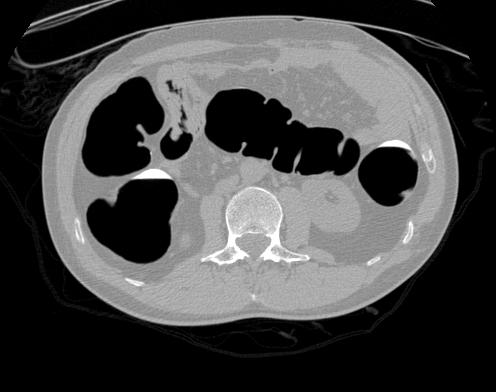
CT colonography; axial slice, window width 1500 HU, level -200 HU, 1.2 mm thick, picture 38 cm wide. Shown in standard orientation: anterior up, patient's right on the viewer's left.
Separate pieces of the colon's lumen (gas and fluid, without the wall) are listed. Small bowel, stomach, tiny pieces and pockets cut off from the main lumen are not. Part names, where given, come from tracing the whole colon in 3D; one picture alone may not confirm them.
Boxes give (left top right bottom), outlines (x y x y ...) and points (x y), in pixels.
The fluid lies against the anterior wall of the bowel, so the patient is prone.
The slice lies about 8 cm above the top of the iliac crests. The open lumen of the colon shows in 4 places.
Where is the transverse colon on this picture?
On the patient's right, (82 77 163 175), 4.0 cm wide, gas only.
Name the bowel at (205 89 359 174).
Sigmoid colon, 4.1 cm wide, filled with gas.
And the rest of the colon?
Ascending colon, on the patient's right, (87 169 177 262), 4.8 cm wide, about 5% fluid, contrast-tagged, about 1310 HU, up to 8 mm deep, fluid at (135 169 170 179).
Descending colon, on the patient's left, (359 140 417 205), 3.8 cm wide, 10% of it is fluid, contrast-tagged, about 770 HU, fluid at (378 140 412 154).